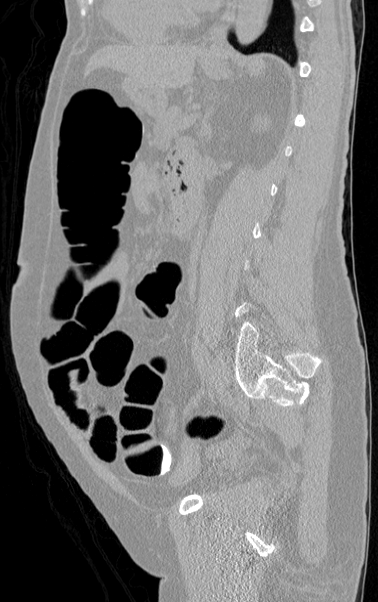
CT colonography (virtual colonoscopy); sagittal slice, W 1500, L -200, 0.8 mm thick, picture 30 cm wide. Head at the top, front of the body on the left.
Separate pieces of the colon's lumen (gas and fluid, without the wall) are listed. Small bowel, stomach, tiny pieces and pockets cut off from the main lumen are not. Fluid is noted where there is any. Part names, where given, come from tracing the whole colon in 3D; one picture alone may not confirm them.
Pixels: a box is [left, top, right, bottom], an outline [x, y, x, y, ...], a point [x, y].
Position: supine, as the fluid layers on the back side.
The plane lies 3 cm left of the midline. The open lumen of the colon shows in 9 places.
| Part | Place | Width | Content |
| --- | --- | --- | --- |
| loop of colon | [57, 89, 141, 276] | 5.5 cm | gas |
| loop of colon | [90, 331, 132, 385] | 2.8 cm | gas |
| loop of colon | [120, 406, 151, 429] | 1.7 cm | gas |
| loop of colon | [122, 434, 149, 447] | 0.7 cm | gas |
| loop of colon | [125, 364, 161, 403] | 2.5 cm | gas |
| loop of colon | outline [161, 444, 167, 448, 171, 458, 170, 464, 164, 473, 146, 475, 136, 473, 131, 470, 126, 462, 129, 457, 142, 455] | 2.0 cm | fluid fills about 25%, contrast-tagged, about 1080 HU, up to 10 mm deep, fluid at [159, 444, 171, 473] |
| loop of colon | outline [164, 262, 178, 266, 180, 280, 174, 290, 173, 300, 164, 304, 167, 312, 165, 315, 160, 316, 137, 297, 136, 288, 147, 274, 155, 273, 159, 264] | 2.6 cm | gas |
| loop of colon | [151, 358, 164, 372] | 0.9 cm | gas |
| loop of colon | [187, 417, 222, 438] | 1.3 cm | gas |